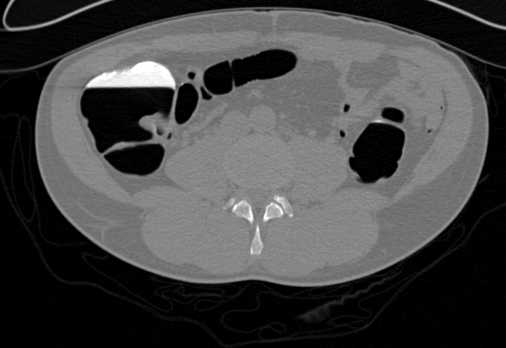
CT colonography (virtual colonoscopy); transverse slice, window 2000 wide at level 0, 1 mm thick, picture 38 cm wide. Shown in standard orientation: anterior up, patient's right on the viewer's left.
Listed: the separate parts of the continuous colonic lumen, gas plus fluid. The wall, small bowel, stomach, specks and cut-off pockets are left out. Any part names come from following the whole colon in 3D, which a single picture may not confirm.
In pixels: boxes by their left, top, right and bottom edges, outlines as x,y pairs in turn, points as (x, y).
The fluid lies against the front wall of the bowel, so the patient is prone.
The slice lies about 2 cm above the top of the iliac crests. Colon lumen: 4 pieces.
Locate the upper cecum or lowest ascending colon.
On the patient's right, (l=105, t=144, r=163, b=174), 2.1 cm wide, gas-filled, no fluid.
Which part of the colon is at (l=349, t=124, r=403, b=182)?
Descending colon, 3.3 cm wide, gas only.
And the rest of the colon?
Cecum, on the patient's right, (l=81, t=62, r=174, b=152), 4.5 cm wide, fluid fills about 30%, tagged bright, near 940 HU, up to 22 mm deep, fluid at (l=86, t=62, r=174, b=90).
Junction of the sigmoid and descending colon, on the patient's left, (l=382, t=108, r=402, b=121), 0.8 cm wide, gas only.